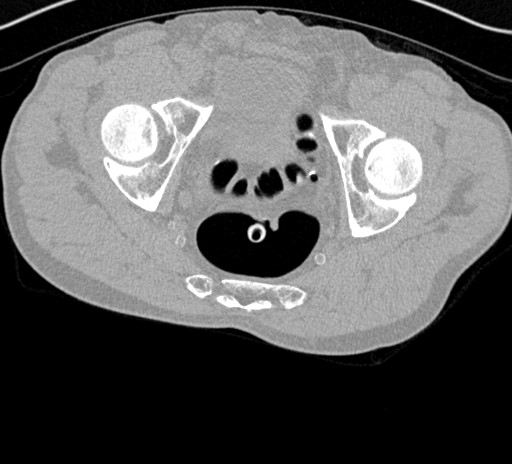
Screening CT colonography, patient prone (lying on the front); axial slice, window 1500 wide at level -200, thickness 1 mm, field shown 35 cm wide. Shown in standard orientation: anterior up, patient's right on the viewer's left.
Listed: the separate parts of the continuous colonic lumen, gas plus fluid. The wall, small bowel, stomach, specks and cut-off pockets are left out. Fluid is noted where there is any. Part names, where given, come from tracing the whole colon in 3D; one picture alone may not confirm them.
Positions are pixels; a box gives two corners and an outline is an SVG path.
Level: about 12 cm below the iliac crests. The open lumen of the colon shows in 7 places.
Rectosigmoid region, across the midline, at x1=197 y1=211 x2=318 y2=276: 3.3 cm wide, gas, with bright residue at its wall. Sigmoid colon, near the midline, at x1=213 y1=162 x2=236 y2=187: 1.3 cm wide. Sigmoid colon, near the midline, at x1=233 y1=180 x2=246 y2=193: 0.7 cm wide. Sigmoid colon, near the midline, at x1=259 y1=169 x2=282 y2=194: 1.3 cm wide. Sigmoid colon, on the patient's left, at x1=286 y1=165 x2=300 y2=181: 0.7 cm wide. Sigmoid colon, on the patient's left, at x1=297 y1=139 x2=315 y2=149: 0.7 cm wide. Sigmoid colon, on the patient's left, at x1=298 y1=115 x2=311 y2=129: 0.8 cm wide.
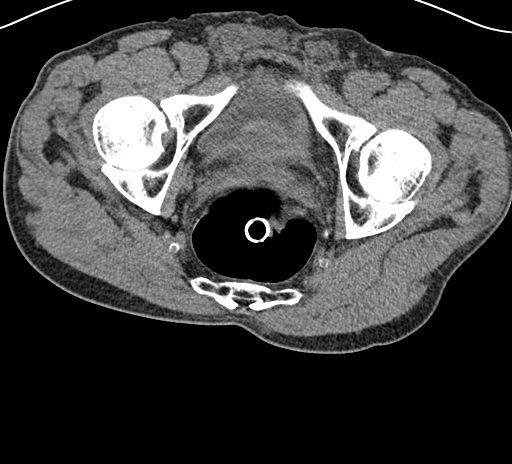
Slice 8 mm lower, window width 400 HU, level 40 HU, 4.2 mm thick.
Colon lumen: 2 pieces.
Rectosigmoid region, across the midline, at outline M238 196L264 201L259 213L243 225V235L252 244L272 241L275 234L282 235L293 223L312 230L309 254L287 277L260 280L230 275L214 269L199 256L193 237L200 221Z: 3.4 cm wide. Rectosigmoid region, near the midline, at x1=249 y1=222 x2=264 y2=237: 0.9 cm wide, gas-filled; some tagged residue lies along the wall.
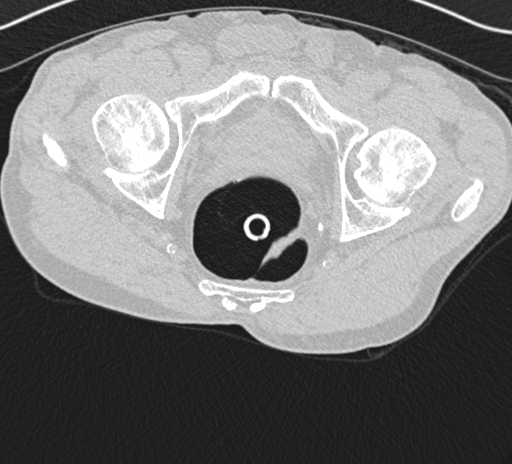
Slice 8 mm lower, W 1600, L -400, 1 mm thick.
2 separate pieces of colon lumen.
Rectum near the sigmoid colon, across the midline, at x1=194 y1=178 x2=306 y2=281 (less an island that is not lumen, at outline M254 212H261L265 214L271 224V229L268 236L265 239L256 242L247 238L242 229V224L245 218Z): 3.6 cm wide. Rectosigmoid region, near the midline, at x1=250 y1=219 x2=264 y2=234: 0.9 cm wide, gas, with bright residue at its wall.